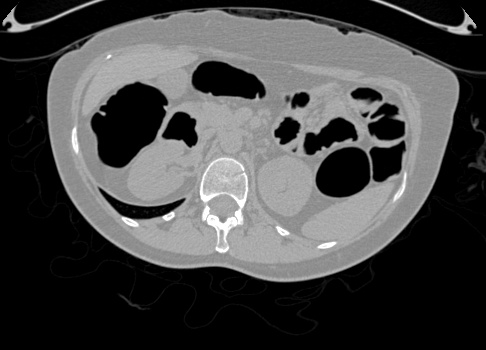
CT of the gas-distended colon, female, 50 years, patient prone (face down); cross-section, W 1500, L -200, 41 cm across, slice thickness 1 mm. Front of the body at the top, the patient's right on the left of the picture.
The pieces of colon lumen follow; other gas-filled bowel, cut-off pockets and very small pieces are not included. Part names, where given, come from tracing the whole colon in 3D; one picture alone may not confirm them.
Boxes give (left top right bottom), outlines (x y x y ...) and points (x y), in pixels.
Height: about 11 cm above the iliac crests. 3 separate pieces of colon lumen.
Colon, on the patient's right, at (92 83 166 166): 4.7 cm wide, gas-filled, no fluid. Colon, near the midline, at (192 61 264 98): 2.7 cm wide, gas-filled, no fluid. Colon, on the patient's left, at (316 148 369 196): 3.8 cm wide, gas only.